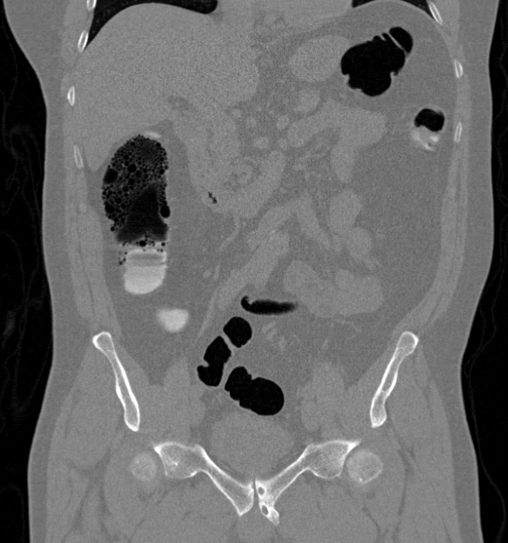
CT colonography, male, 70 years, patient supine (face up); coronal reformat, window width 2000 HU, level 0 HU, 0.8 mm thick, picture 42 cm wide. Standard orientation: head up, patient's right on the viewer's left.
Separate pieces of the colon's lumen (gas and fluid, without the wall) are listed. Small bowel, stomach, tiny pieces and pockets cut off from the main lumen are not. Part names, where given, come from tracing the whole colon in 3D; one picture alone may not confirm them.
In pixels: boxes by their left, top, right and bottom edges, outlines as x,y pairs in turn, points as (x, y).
Colon lumen: 6 pieces.
| Part | Side | Place | Width | Content |
| --- | --- | --- | --- | --- |
| ascending colon near the cecum | on the patient's right | (l=103, t=138, r=169, b=291) | 4.8 cm | about 35% fluid, tagged (270 HU), fluid at (l=110, t=205, r=168, b=291) |
| cecum | on the patient's right | (l=158, t=309, r=187, b=329) | 1.6 cm | fluid-filled, almost no gas, tagged (430 HU) |
| sigmoid colon near the rectum | near the midline | outline (240,367,245,369,251,380,258,377,263,378,273,382,280,389,283,402,276,412,272,414,258,413,250,407,241,406,240,401,231,396,230,391,225,386,232,371) | 2.8 cm | filled with gas |
| left colic (splenic) flexure | on the patient's left | outline (384,33,402,50,403,63,396,72,389,72,390,81,386,89,379,94,369,95,362,88,350,85,350,75,342,71,342,58,351,48,371,42,376,36,385,41) | 3.6 cm | filled with gas |
| left colic (splenic) flexure | on the patient's left | outline (395,27,403,29,409,35,411,40,411,46,408,52,391,34,390,30) | 1.0 cm | no fluid |
| descending colon | on the patient's left | (l=416, t=109, r=443, b=130) | 1.4 cm | no fluid |